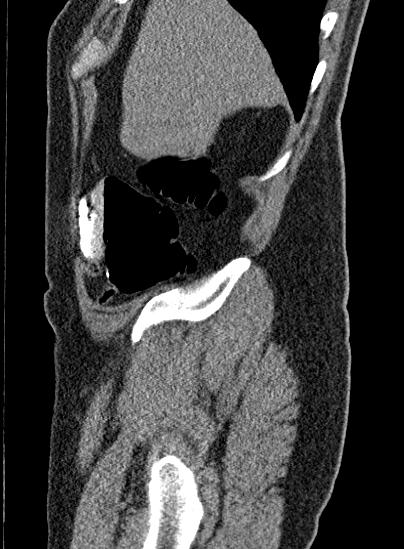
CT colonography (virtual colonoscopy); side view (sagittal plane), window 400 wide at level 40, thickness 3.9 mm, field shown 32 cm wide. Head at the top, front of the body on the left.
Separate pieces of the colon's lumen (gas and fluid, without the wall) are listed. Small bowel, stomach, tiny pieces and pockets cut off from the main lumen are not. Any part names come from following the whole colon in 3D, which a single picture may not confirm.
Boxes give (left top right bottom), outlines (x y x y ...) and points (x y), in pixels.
The fluid lies against the anterior wall of the bowel, so the patient is prone (face down).
The plane lies 13 cm right of the midline. Colon lumen: 2 pieces.
1. Cecum near the ascending colon: outline (107 179 120 181 141 198 158 205 157 215 163 209 171 214 176 235 169 237 167 243 177 244 182 250 183 268 180 262 170 275 126 291 111 278 107 262 110 239 105 236 100 244 82 246 80 202); 4.8 cm wide; about 20% fluid, tagged bright, near 280 HU, up to 22 mm deep, fluid at (79 180 106 248).
2. Right colic (hepatic) flexure: (146 162 214 204); 2.6 cm wide; gas-filled, no fluid.